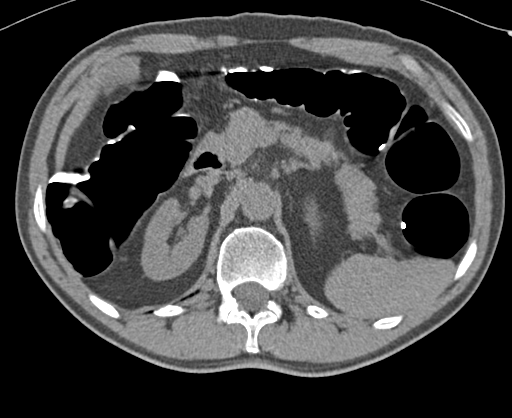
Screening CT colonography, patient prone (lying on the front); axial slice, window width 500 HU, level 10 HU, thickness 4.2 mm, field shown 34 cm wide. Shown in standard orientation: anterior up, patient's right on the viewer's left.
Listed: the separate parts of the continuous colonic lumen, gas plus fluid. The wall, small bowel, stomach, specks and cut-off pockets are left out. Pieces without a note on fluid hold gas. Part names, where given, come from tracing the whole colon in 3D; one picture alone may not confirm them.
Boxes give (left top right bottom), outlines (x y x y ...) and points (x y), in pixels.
The slice lies about 13 cm above the iliac crests. Colon lumen: 5 pieces.
1. Transverse colon running into the hepatic flexure, on the patient's right: outline (162 72 175 74 179 92 178 107 164 118 190 119 194 135 172 138 189 145 176 176 155 194 118 241 91 197 77 183 64 185 58 209 68 211 83 204 105 226 106 248 111 258 99 271 85 275 66 255 48 217 48 181 56 174 88 176 90 180 90 168 101 159 104 148 137 132 136 126 128 122 114 136 108 136 104 124 109 111 148 91); 4.3 cm wide; fluid fills about 5%, tagged (910 HU), up to 7 mm deep, fluid at (157 72 178 83) and (48 174 89 184).
2. Transverse colon, on the patient's left: outline (261 67 269 67 272 72 310 70 324 76 339 72 347 78 364 74 393 85 404 104 387 129 385 140 375 152 368 152 355 145 349 135 352 126 345 120 353 114 351 110 342 113 337 105 334 111 319 115 309 111 303 101 291 104 280 102 275 96 248 96 227 79 225 72); 3.2 cm wide; a little fluid, tagged bright, near 360 HU, up to 5 mm deep, fluid at (254 67 271 72) and (225 69 251 75).
3. Transverse colon, on the patient's left: (386 123 458 191); 3.8 cm wide.
4. Transverse colon, on the patient's left: (398 108 425 133); 0.9 cm wide.
5. Descending colon, on the patient's left: (404 195 467 255); 3.7 cm wide.